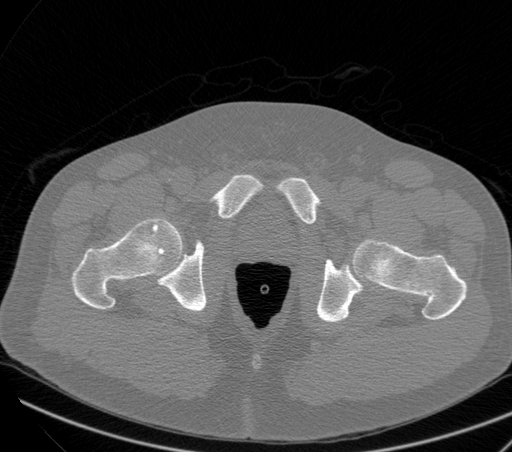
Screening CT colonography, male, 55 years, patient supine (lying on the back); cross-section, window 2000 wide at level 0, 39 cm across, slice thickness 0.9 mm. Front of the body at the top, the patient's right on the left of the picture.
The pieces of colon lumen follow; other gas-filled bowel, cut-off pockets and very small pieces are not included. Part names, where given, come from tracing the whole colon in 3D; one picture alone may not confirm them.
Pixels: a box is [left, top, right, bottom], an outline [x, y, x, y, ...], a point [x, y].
Level: about 18 cm below the top of the iliac crests. Colon lumen: one piece.
1. Rectum, near the midline: [236, 262, 289, 327]; 3.5 cm wide; no fluid.
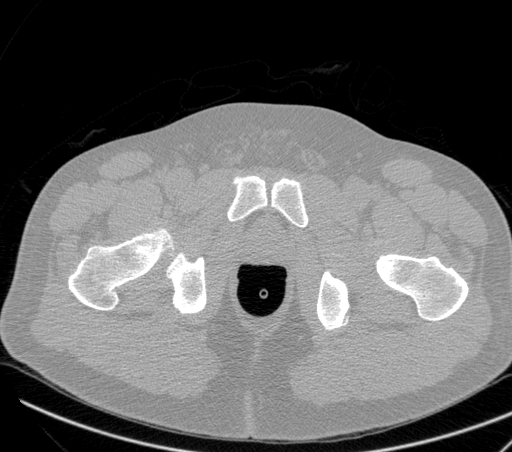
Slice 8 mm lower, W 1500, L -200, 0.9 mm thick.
One piece of colon lumen.
1. Rectum, near the midline: [238, 265, 285, 315]; 3.4 cm wide; no fluid.
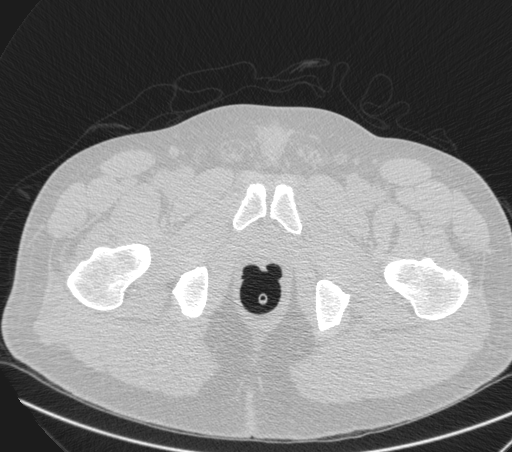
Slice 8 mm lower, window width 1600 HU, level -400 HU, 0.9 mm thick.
One piece of colon lumen.
1. Rectum, near the midline: [241, 266, 280, 312]; 2.9 cm wide; filled with gas.